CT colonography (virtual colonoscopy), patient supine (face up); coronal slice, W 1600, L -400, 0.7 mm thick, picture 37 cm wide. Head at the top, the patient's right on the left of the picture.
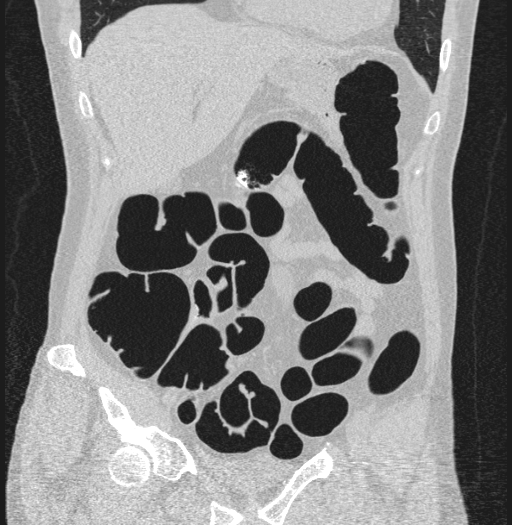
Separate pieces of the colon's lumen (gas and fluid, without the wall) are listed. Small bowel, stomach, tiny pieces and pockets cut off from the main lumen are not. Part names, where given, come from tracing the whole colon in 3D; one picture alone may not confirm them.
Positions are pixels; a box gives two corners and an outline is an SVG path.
9 separate pieces of colon lumen.
Upper cecum or lowest ascending colon, on the patient's right, at x1=88 y1=272 x2=189 y2=377: 4.8 cm wide, no fluid. Transverse colon running into the hepatic flexure, on the patient's right, at x1=117 y1=192 x2=215 y2=271: 3.3 cm wide, no fluid. Cecum, on the patient's right, at outline M202 324L215 329L219 334L221 342L218 349L228 356L223 364L227 372L206 389L201 380L197 388L187 387V371L180 387L159 383L158 378L163 368L188 334Z: 3.0 cm wide, gas only. Transverse colon, near the midline, at x1=219 y1=204 x2=245 y2=229: 1.5 cm wide, gas-filled, no fluid. Transverse colon, near the midline, at outline M274 122H292L299 128L295 135L294 150L286 165L278 174L271 172L272 178L267 183H260L255 177L251 180L246 168H240L236 173L235 165L245 142L257 130Z: 3.2 cm wide, filled with gas. Sigmoid colon, on the patient's left, at x1=292 y1=393 x2=347 y2=435: 2.8 cm wide, gas only. Transverse colon, on the patient's left, at outline M310 133L336 153L341 166L350 173L355 185L352 194L361 197L371 212V221L366 225L384 230L387 241L380 256L390 262L396 243L402 239L406 242L407 266L397 281L379 282L352 264L319 220L303 188L306 178L298 177L294 170L297 153Z: 3.5 cm wide, no fluid. Left colic (splenic) flexure running into the transverse colon, on the patient's left, at x1=335 y1=61 x2=399 y2=197: 3.7 cm wide, no fluid. Sigmoid colon, on the patient's left, at outline M405 331L412 334L418 342V356L413 370L393 390L384 393L374 392L371 390L369 378L376 361L389 345L391 338Z: 2.6 cm wide, gas-filled, no fluid.